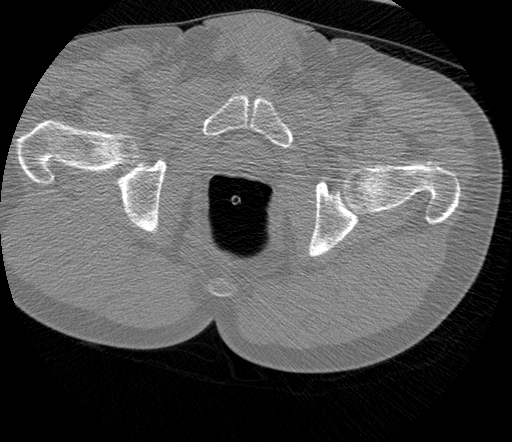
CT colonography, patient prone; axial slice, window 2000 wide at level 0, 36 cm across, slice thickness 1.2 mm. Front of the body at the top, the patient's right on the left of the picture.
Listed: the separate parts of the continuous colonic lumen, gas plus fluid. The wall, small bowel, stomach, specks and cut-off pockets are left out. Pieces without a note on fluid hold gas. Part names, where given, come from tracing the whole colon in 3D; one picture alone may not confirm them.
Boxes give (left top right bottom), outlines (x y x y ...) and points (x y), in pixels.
Height: about 17 cm below the iliac crests. The open lumen of the colon shows in one place.
1. Rectum, near the midline: (209 176 271 254); 3.8 cm wide; gas-filled; some tagged residue lies along the wall.